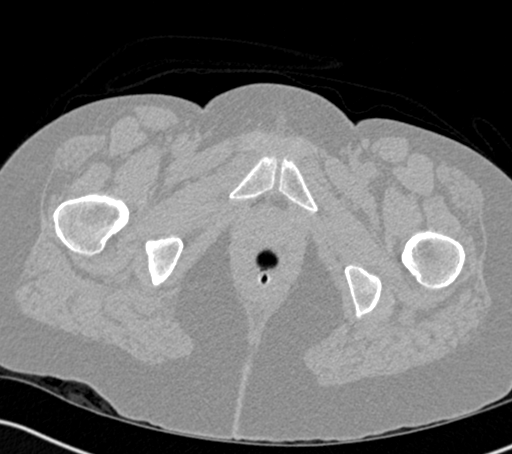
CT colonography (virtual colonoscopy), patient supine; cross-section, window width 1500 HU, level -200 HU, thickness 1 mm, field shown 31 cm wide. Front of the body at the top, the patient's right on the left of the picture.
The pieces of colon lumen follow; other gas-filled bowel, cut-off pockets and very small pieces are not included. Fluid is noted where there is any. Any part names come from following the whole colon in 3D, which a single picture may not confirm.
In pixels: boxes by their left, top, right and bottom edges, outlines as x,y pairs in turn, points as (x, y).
The slice lies about 17 cm below the iliac crests. The open lumen of the colon shows in one place.
1. Rectum: (l=258, t=252, r=275, b=265); 0.8 cm wide.